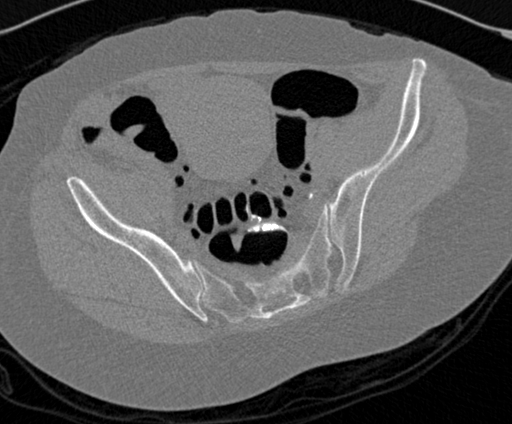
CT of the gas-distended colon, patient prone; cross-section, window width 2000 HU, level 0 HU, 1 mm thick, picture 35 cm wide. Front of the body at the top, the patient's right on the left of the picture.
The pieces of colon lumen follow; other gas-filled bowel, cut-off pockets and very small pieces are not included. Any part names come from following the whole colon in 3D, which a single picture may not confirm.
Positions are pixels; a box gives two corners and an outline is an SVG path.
Height: about 7 cm below the iliac crests. 8 separate pieces of colon lumen.
1. Colonic loop, on the patient's right: outline M135 96L148 99L153 104L169 139L175 146L176 156L172 160L164 161L155 155L154 150L144 149L134 141L145 128V123L131 124L120 132L112 127L113 112L126 100Z; 1.8 cm wide; gas-filled, no fluid.
2. Colonic loop, on the patient's right: x1=197 y1=204 x2=212 y2=232; 1.1 cm wide; filled with gas.
3. Colonic loop, near the midline: x1=209 y1=232 x2=286 y2=264; 1.9 cm wide; gas-filled; some tagged residue lies along the wall.
4. Colonic loop, near the midline: x1=216 y1=198 x2=231 y2=224; 1.0 cm wide; no fluid.
5. Colonic loop, near the midline: x1=235 y1=193 x2=246 y2=220; 0.8 cm wide; no fluid.
6. Colonic loop, near the midline: x1=250 y1=192 x2=270 y2=221; 1.2 cm wide; gas-filled; some tagged residue lies along the wall.
7. Colonic loop, on the patient's left: x1=272 y1=70 x2=357 y2=116; 3.0 cm wide; filled with gas.
8. Colonic loop, near the midline: x1=277 y1=115 x2=305 y2=167; 1.9 cm wide; no fluid.